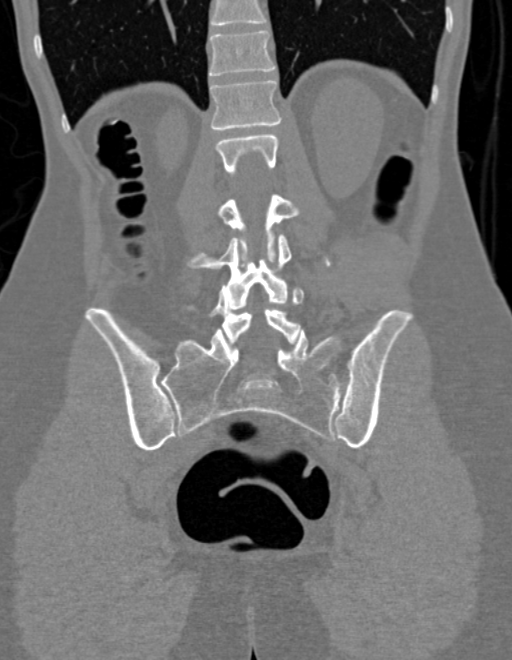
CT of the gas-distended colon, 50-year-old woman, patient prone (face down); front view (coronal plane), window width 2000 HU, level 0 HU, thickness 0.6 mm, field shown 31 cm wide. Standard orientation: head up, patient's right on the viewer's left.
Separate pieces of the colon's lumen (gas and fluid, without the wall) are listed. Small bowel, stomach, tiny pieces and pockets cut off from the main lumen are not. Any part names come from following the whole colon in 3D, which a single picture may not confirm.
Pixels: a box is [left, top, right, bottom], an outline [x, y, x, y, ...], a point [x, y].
The open lumen of the colon shows in 6 places.
1. Right colic (hepatic) flexure running into the ascending colon, on the patient's right: [98, 121, 141, 177]; 1.6 cm wide; gas-filled, no fluid.
2. Ascending colon near the right colic (hepatic) flexure, on the patient's right: [118, 194, 144, 216]; 1.2 cm wide; gas only.
3. Ascending colon near the right colic (hepatic) flexure, on the patient's right: [121, 182, 142, 192]; 0.6 cm wide; gas only.
4. Stretch from the rectum to the sigmoid colon, across the midline: [177, 450, 328, 550]; 3.0 cm wide; no fluid.
5. Sigmoid colon, near the midline: [231, 424, 254, 439]; 0.8 cm wide; gas only.
6. Descending colon, on the patient's left: outline [393, 157, 404, 158, 409, 161, 411, 167, 408, 181, 403, 186, 399, 199, 393, 204, 393, 215, 383, 219, 376, 212, 376, 208, 380, 203, 378, 184, 382, 170]; 1.6 cm wide; gas only.